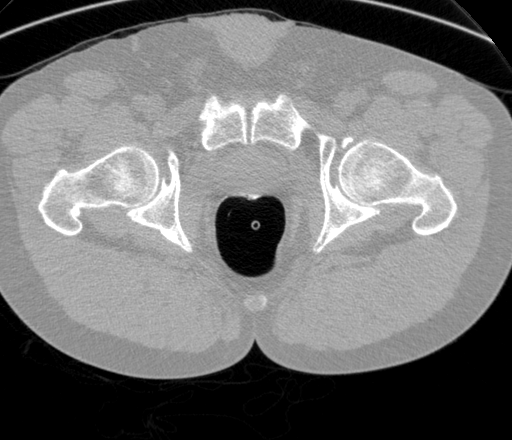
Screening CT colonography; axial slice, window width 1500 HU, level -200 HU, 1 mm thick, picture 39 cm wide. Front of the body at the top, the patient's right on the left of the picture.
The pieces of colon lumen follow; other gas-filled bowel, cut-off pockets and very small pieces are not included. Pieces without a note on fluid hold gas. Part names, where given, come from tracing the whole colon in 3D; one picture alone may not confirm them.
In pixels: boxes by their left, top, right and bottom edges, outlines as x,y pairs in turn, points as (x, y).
The fluid lies against the front wall of the bowel, so the patient is prone.
Height: about 15 cm below the iliac crests. The open lumen of the colon shows in one place.
Rectum, near the midline, at (l=216, t=191, r=284, b=275): 4.8 cm wide, fluid fills about 5%, up to 8 mm deep, fluid at (l=228, t=191, r=264, b=200).